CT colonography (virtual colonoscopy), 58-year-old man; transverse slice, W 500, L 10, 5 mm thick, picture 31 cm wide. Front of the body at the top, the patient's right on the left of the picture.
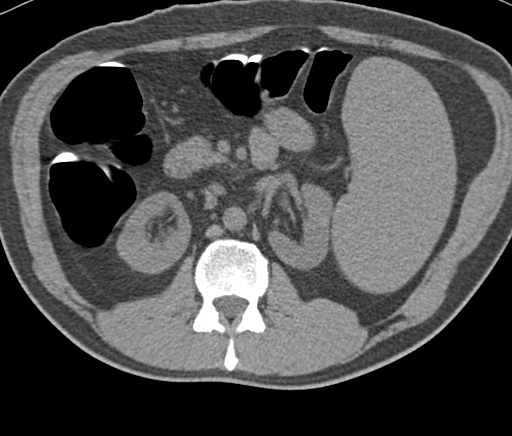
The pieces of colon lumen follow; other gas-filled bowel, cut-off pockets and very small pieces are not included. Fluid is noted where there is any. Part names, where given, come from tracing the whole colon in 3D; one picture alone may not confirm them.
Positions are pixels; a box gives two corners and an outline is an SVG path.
Patient prone: fluid settles along the front wall.
Level: about 8 cm above the iliac crests. 6 separate pieces of colon lumen.
1. Colonic loop, on the patient's right: outline M63 153L72 155L79 165L86 163L100 170L118 196L122 174L130 180L133 199L105 233L67 218L54 201L50 190L51 168L55 158Z; 3.5 cm wide; about 5% fluid, contrast-tagged, about 920 HU, up to 8 mm deep, fluid at x1=53 y1=153 x2=79 y2=165.
2. Colonic loop, on the patient's right: x1=52 y1=68 x2=142 y2=142; 4.1 cm wide; gas, with bright residue at its wall.
3. Colonic loop, on the patient's right: x1=116 y1=138 x2=147 y2=160; 1.3 cm wide.
4. Colonic loop, near the midline: x1=214 y1=55 x2=259 y2=111; 2.3 cm wide; about 15% fluid, tagged bright, near 800 HU, up to 7 mm deep, fluid at x1=224 y1=55 x2=259 y2=66.
5. Colonic loop, on the patient's left: outline M303 49L306 51L286 91L274 94L270 88L263 84L265 61L284 53L302 52Z; 1.8 cm wide.
6. Colonic loop, on the patient's left: outline M321 48H327L349 57L330 82L324 108L317 111L312 108L306 98V87Z; 1.6 cm wide; almost all gas.
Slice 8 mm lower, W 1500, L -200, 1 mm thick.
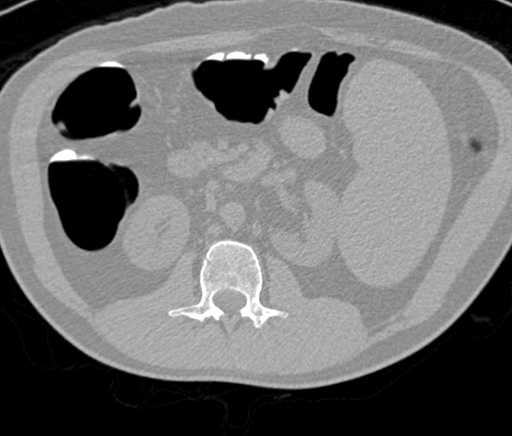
The open lumen of the colon shows in 4 places.
1. Colonic loop, on the patient's right: x1=49 y1=150 x2=137 y2=249; 4.2 cm wide; 5% of it is fluid, tagged (860 HU), up to 9 mm deep, fluid at x1=51 y1=150 x2=94 y2=163.
2. Colonic loop, on the patient's right: x1=52 y1=68 x2=139 y2=138; 3.9 cm wide; gas, with bright residue at its wall.
3. Colonic loop, near the midline: outline M232 52L264 54L267 62L263 63V70L273 69L282 56L291 52L310 56L291 89L280 88L272 98L274 107L269 106L262 119L253 122L227 118L194 80L193 73L207 57Z; 3.6 cm wide; fluid fills about 10%, tagged bright, near 810 HU, up to 7 mm deep, fluid at x1=207 y1=52 x2=267 y2=63.
4. Colonic loop, on the patient's left: outline M330 52L337 56L348 54L353 59L348 63L346 72L338 83L335 106L333 112L328 115L312 107L309 103V90L322 57Z; 1.7 cm wide.
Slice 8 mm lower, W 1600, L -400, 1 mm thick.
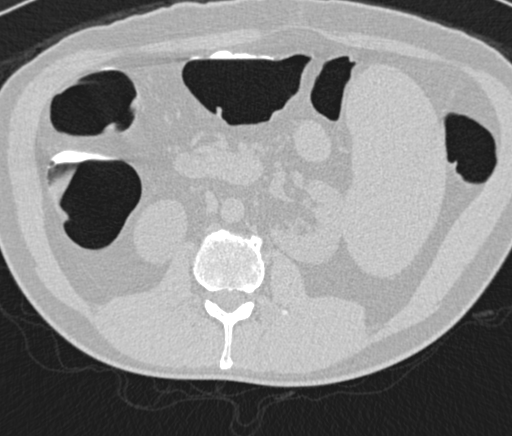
5 separate pieces of colon lumen.
1. Colonic loop, on the patient's right: x1=51 y1=71 x2=135 y2=134; 3.1 cm wide.
2. Colonic loop, on the patient's right: x1=54 y1=152 x2=140 y2=248; 4.1 cm wide; about 10% fluid, contrast-tagged, about 840 HU, up to 7 mm deep, fluid at x1=54 y1=152 x2=114 y2=163.
3. Colonic loop, near the midline: x1=183 y1=51 x2=309 y2=124; 4.0 cm wide; about 10% fluid, tagged bright, near 580 HU, up to 6 mm deep, fluid at x1=192 y1=51 x2=272 y2=60.
4. Colonic loop, on the patient's left: outline M341 57H347L348 61L353 64L342 88L337 118L331 119L316 109L311 94L324 66L328 62Z; 1.8 cm wide.
5. Colonic loop, on the patient's left: x1=446 y1=115 x2=495 y2=181; 2.6 cm wide.